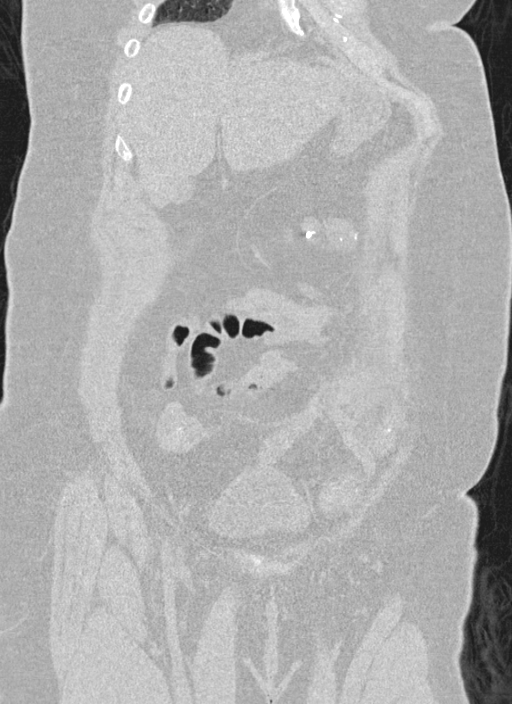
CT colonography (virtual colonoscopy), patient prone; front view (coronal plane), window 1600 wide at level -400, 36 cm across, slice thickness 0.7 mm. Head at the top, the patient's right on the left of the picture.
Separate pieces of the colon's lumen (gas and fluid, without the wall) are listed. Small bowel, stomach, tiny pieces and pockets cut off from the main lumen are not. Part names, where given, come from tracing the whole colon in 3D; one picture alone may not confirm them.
In pixels: boxes by their left, top, right and bottom edges, outlines as x,y pairs in turn, points as (x, y).
2 separate pieces of colon lumen.
1. Transverse colon, on the patient's left: outline (311,214,316,217,317,223,330,222,340,218,356,225,359,229,343,231,336,235,343,240,367,242,371,238,376,238,383,241,374,241,371,247,352,248,371,249,377,252,371,257,349,257,336,250,307,247,309,242,303,238,304,234,299,229,306,222,306,217); 1.8 cm wide; part gas, part fluid.
2. Sigmoid colon, on the patient's left: outline (397,401,400,401,401,403,408,403,408,416,406,419,407,427,397,433,397,444,392,449,386,453,377,454,379,450,387,446,379,439,371,437,376,432,373,429,377,425,382,426,386,424,384,423,390,423,392,421,391,420,393,419,386,415,392,414,396,411,394,406); 1.4 cm wide; fluid-filled, almost no gas, not tagged, about 40 HU.